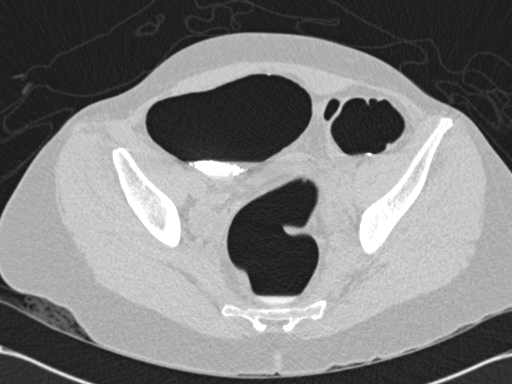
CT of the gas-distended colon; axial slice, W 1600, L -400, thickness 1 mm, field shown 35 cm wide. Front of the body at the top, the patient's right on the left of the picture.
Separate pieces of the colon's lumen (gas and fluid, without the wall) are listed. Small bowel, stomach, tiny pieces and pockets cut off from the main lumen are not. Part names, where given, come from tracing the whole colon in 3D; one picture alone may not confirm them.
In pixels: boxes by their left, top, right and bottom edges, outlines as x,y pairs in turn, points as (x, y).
Position: supine, as the fluid layers on the posterior side.
Level: about 10 cm below the top of the iliac crests. Colon lumen: 3 pieces.
| Part | Side | Place | Width | Content |
| --- | --- | --- | --- | --- |
| cecum | on the patient's right | (l=146, t=75, r=310, b=175) | 5.9 cm | about 5% fluid, contrast-tagged, about 1030 HU, up to 12 mm deep, fluid at (l=188, t=158, r=254, b=175) |
| rectum near the sigmoid colon | near the midline | (l=228, t=180, r=317, b=304) | 4.4 cm | about 5% fluid, contrast-tagged, about 260 HU, up to 8 mm deep, fluid at (l=256, t=294, r=298, b=304) |
| sigmoid colon | on the patient's left | (l=332, t=99, r=403, b=154) | 3.3 cm | gas-filled, no fluid |